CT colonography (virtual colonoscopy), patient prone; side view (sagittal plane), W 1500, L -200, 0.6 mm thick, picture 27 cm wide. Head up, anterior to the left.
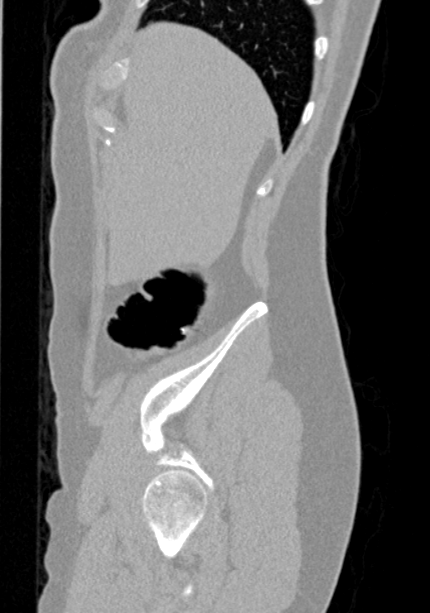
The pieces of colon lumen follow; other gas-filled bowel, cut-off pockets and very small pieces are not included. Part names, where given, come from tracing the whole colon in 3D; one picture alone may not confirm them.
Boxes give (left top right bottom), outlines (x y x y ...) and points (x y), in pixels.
The plane lies 11 cm right of the midline. Colon lumen: one piece.
1. Ascending colon: outline (168 270 195 277 203 287 203 300 197 305 195 318 178 329 183 338 171 347 158 344 148 348 130 347 117 342 108 326 111 320 119 319 118 308 125 307 129 298 137 293 144 300 152 301 154 297 145 290 144 284 151 279 165 279 163 273); 2.9 cm wide; gas-filled, no fluid.